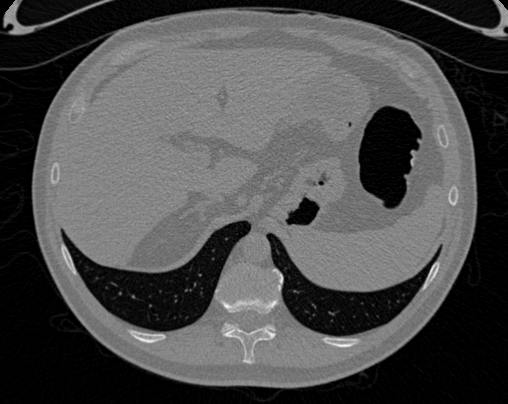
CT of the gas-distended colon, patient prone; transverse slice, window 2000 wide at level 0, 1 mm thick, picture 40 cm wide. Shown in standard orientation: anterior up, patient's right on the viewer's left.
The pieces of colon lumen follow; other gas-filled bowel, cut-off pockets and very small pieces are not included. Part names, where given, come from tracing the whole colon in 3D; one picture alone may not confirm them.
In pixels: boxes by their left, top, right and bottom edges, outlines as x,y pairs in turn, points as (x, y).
Level: about 20 cm above the top of the iliac crests. The open lumen of the colon shows in one place.
| Part | Side | Place | Width | Content |
| --- | --- | --- | --- | --- |
| splenic flexure | on the patient's left | (l=359, t=107, r=420, b=207) | 3.9 cm | filled with gas |